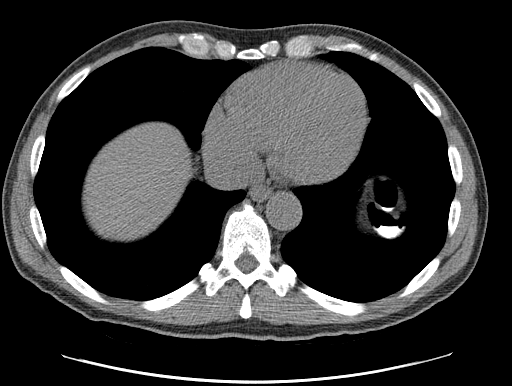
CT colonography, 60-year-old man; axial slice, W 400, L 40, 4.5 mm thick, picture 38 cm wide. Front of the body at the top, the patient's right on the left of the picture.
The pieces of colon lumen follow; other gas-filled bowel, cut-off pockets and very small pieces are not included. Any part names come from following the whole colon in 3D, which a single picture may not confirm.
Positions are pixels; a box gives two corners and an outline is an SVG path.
The fluid lies against the posterior wall of the bowel, so the patient is supine.
Height: about 20 cm above the top of the iliac crests. Colon lumen: 2 pieces.
1. Transverse colon near the left colic (splenic) flexure, on the patient's left: outline M377 215L381 216L380 217L383 220L384 219L394 223V225L398 228V232L395 236L388 237L379 231L378 228L382 225V223L376 221L375 218Z; 1.1 cm wide; 70% of it is fluid, contrast-tagged, about 850 HU, up to 11 mm deep, fluid at x1=378 y1=223 x2=398 y2=237.
2. Transverse colon, on the patient's left: x1=377 y1=186 x2=393 y2=205; 1.1 cm wide; no fluid.